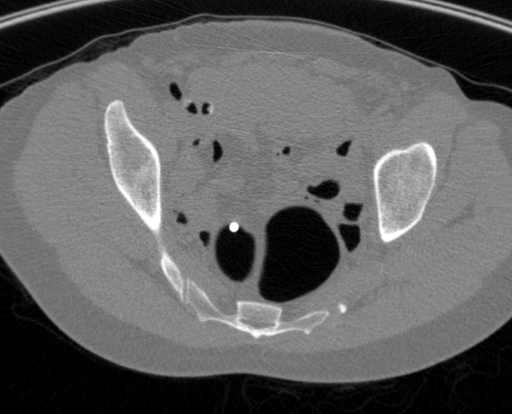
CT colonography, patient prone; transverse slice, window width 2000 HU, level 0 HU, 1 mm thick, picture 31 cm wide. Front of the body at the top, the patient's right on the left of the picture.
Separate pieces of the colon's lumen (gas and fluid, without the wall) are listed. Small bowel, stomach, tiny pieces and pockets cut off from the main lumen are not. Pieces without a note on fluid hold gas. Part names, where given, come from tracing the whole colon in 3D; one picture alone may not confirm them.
Pixels: a box is [left, top, right, bottom], an outline [x, y, x, y, ...], a point [x, y].
Level: about 9 cm below the iliac crests. 2 separate pieces of colon lumen.
| Part | Side | Place | Width | Content |
| --- | --- | --- | --- | --- |
| rectum | near the midline | [217, 229, 253, 279] | 2.1 cm | gas, with bright residue at its wall |
| rectum near the sigmoid colon | - | [260, 207, 338, 300] | 4.1 cm | gas |